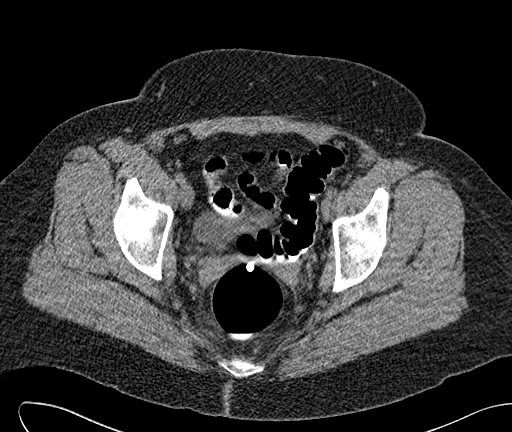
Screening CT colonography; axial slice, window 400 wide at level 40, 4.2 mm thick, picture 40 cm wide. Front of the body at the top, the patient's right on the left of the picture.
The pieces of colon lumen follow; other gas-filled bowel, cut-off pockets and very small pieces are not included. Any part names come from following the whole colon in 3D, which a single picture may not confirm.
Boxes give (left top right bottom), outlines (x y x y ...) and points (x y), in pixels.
Patient supine: fluid settles along the back wall.
Height: about 12 cm below the iliac crests. The open lumen of the colon shows in 4 places.
1. Rectum, near the midline: (214 267 279 338); 4.5 cm wide; fluid fills about 5%, tagged (360 HU), up to 6 mm deep, fluid at (229 331 253 338).
2. Sigmoid colon, near the midline: (239 237 254 249); 0.8 cm wide; gas only.
3. Sigmoid colon, near the midline: (258 232 270 255); 1.1 cm wide; gas only.
4. Sigmoid colon, on the patient's left: outline (324 147 339 151 343 159 339 164 332 163 325 176 317 176 322 184 321 190 307 191 306 200 315 207 314 227 310 231 311 241 307 245 297 244 296 252 290 253 283 241 287 245 292 242 289 236 281 231 281 227 288 223 298 228 299 217 282 208 282 202 291 197 286 191 289 177 294 169 303 167 303 157 308 157 312 151 321 157); 1.9 cm wide; gas, with bright residue at its wall.